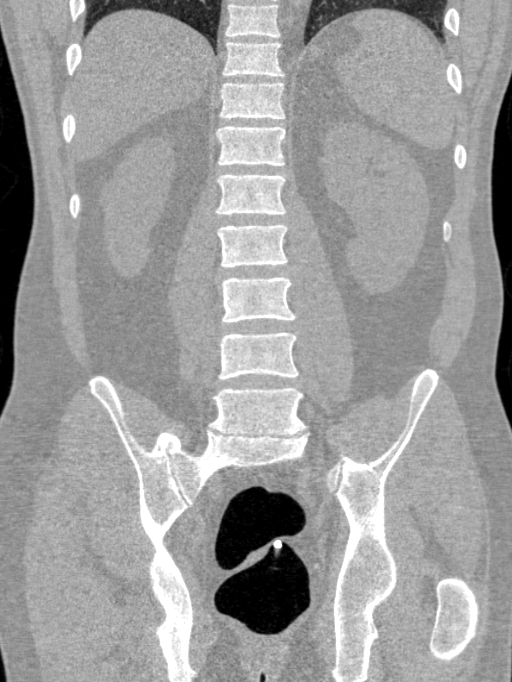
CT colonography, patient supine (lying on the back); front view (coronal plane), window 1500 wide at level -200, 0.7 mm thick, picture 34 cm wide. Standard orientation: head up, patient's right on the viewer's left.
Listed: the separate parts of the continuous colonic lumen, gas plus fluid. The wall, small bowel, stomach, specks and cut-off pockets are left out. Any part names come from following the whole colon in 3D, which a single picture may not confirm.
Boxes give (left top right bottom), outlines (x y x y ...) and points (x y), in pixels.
2 separate pieces of colon lumen.
| Part | Side | Place | Width | Content |
| --- | --- | --- | --- | --- |
| rectum | near the midline | outline (283 543 307 574 309 599 304 610 281 630 268 633 257 632 244 621 219 611 215 597 222 584 253 568 272 546 273 556 279 557) | 4.4 cm | gas-filled; some tagged residue lies along the wall |
| rectosigmoid region | near the midline | outline (256 487 269 494 289 496 302 509 304 522 292 535 275 536 249 550 236 566 224 568 217 560 216 552 222 519 231 500) | 3.6 cm | gas-filled, no fluid |